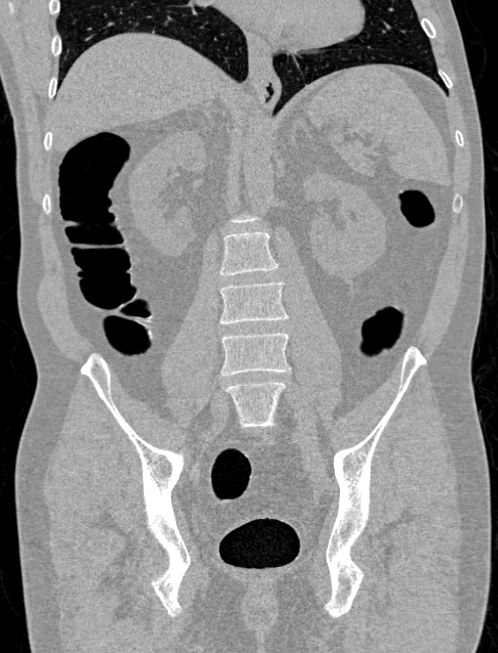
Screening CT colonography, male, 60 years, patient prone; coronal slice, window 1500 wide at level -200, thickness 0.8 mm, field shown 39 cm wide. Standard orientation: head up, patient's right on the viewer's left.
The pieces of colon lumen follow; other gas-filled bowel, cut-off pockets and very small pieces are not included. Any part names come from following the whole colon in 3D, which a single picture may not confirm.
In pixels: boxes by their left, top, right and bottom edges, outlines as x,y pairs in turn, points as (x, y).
The open lumen of the colon shows in 8 places.
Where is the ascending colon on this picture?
Right colic (hepatic) flexure running into the ascending colon, on the patient's right, (l=59, t=132, r=129, b=244), 4.2 cm wide, filled with gas; on the patient's right, (l=72, t=248, r=135, b=308), 3.7 cm wide, gas-filled, no fluid; stretch from the ascending colon to the cecum, on the patient's right, (l=104, t=316, r=149, b=354), 2.6 cm wide, gas-filled; some tagged residue lies along the wall.
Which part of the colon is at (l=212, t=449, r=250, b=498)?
Rectosigmoid region, 2.9 cm wide, gas-filled, no fluid.
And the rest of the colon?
Upper cecum or lowest ascending colon, on the patient's right, outline (137,300,143,301,145,303,144,307,149,312,147,316,127,314,121,310,128,304), 1.1 cm wide, no fluid.
Rectum, near the midline, (l=220, t=519, r=298, b=567), 3.7 cm wide, no fluid.
Descending colon near the sigmoid colon, on the patient's left, (l=361, t=307, r=402, b=354), 2.6 cm wide, gas only.
Descending colon, on the patient's left, (l=400, t=190, r=433, b=226), 2.1 cm wide, gas-filled, no fluid.